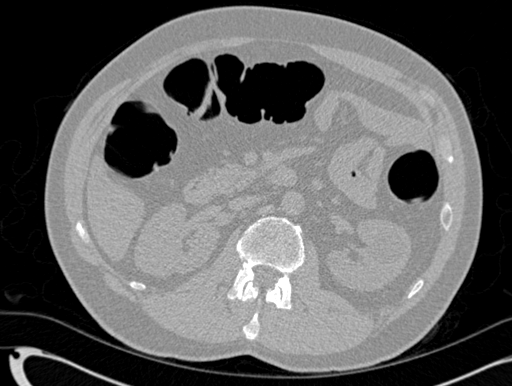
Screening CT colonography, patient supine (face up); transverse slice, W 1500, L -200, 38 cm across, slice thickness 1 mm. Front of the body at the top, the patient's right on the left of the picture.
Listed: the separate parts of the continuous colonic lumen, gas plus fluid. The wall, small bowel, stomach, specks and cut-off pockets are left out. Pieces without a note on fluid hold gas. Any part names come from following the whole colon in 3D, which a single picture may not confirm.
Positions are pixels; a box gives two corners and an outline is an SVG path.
Height: about 10 cm above the iliac crests. The open lumen of the colon shows in 5 places.
| Part | Side | Place | Width |
| --- | --- | --- | --- |
| ascending colon near the hepatic flexure | on the patient's right | x1=105 y1=102 x2=176 y2=177 | 3.9 cm |
| transverse colon near the hepatic flexure | on the patient's right | x1=164 y1=59 x2=208 y2=111 | 2.8 cm |
| transverse colon | on the patient's right | x1=203 y1=92 x2=219 y2=118 | 0.7 cm |
| transverse colon | across the midline | x1=215 y1=54 x2=323 y2=123 | 3.6 cm |
| descending colon | on the patient's left | x1=389 y1=150 x2=437 y2=199 | 3.2 cm |
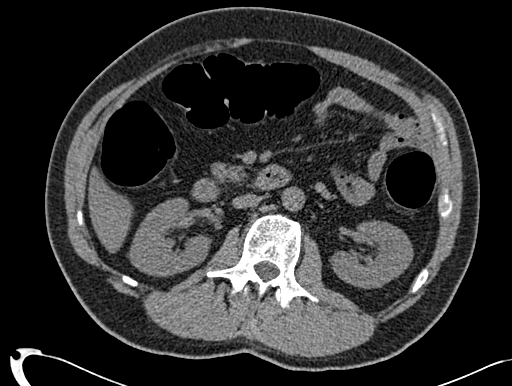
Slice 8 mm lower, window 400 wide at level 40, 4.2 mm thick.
Colon lumen: 3 pieces.
| Part | Side | Place | Width |
| --- | --- | --- | --- |
| ascending colon | on the patient's right | x1=103 y1=104 x2=173 y2=184 | 3.9 cm |
| transverse colon near the hepatic flexure | across the midline | outline M221 55L235 59L244 69L255 65L264 71L277 64L307 67L315 71L318 82L312 92L283 112L270 113L264 108L253 121H244L240 114L233 116L231 100L224 95L220 101L226 119L214 126H199L188 116L194 107L170 97L164 83L166 79L170 81L179 67L187 66L193 75L196 65L212 84L205 61L214 57L218 64Z | 3.4 cm |
| descending colon | on the patient's left | x1=387 y1=153 x2=433 y2=206 | 3.4 cm |
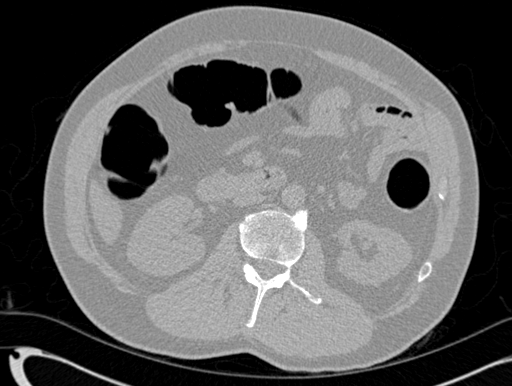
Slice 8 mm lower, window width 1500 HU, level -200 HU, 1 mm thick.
The open lumen of the colon shows in 4 places.
| Part | Side | Place | Width |
| --- | --- | --- | --- |
| ascending colon | on the patient's right | x1=101 y1=105 x2=167 y2=198 | 3.8 cm |
| transverse colon near the hepatic flexure | on the patient's right | x1=168 y1=60 x2=266 y2=126 | 3.4 cm |
| transverse colon | near the midline | x1=271 y1=69 x2=300 y2=97 | 1.8 cm |
| descending colon | on the patient's left | x1=387 y1=159 x2=428 y2=207 | 3.0 cm |